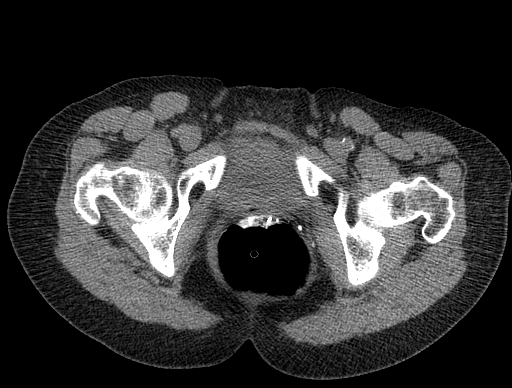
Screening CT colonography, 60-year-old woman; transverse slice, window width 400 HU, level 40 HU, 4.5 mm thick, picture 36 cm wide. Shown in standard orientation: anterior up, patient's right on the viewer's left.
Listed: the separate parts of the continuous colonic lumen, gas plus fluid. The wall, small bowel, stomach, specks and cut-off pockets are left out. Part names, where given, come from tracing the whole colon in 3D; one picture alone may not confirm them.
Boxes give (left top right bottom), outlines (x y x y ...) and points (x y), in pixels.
The fluid lies against the front wall of the bowel, so the patient is prone (lying on the front).
Level: about 15 cm below the iliac crests. The open lumen of the colon shows in one place.
Rectum, near the midline, at (221 216 303 287): 4.8 cm wide, about 10% fluid, near 150 HU, up to 11 mm deep, fluid at (234 216 284 231).
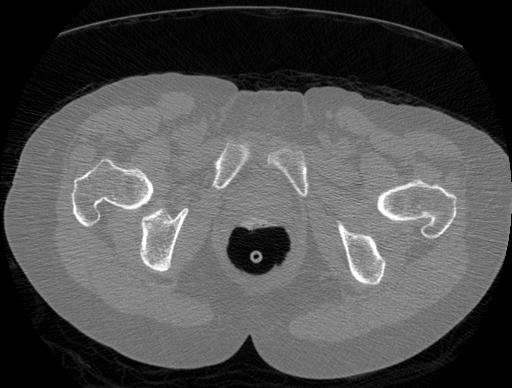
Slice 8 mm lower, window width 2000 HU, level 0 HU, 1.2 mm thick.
Colon lumen: one piece.
Rectum, near the midline, at (228 220 289 273): 3.3 cm wide, fluid fills about 15%, about 100 HU, up to 8 mm deep, fluid at (237 220 284 230).